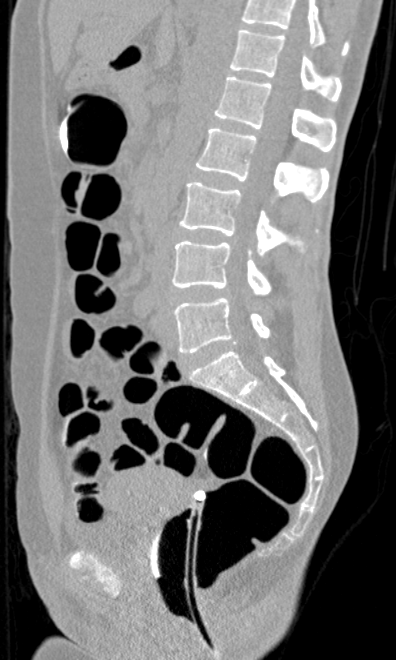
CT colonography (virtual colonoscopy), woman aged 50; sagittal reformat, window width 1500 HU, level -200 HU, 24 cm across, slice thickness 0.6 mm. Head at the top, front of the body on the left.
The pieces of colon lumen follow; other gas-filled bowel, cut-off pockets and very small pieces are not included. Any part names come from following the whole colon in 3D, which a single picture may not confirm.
In pixels: boxes by their left, top, right and bottom edges, outlines as x,y pairs in turn, points as (x, y).
Position: prone (face down), as the fluid layers on the front side.
The plane lies in the midline. The open lumen of the colon shows in 5 places.
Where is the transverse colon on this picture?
(l=60, t=94, r=126, b=164), 3.4 cm wide, 10% of it is fluid, tagged bright, near 1680 HU, up to 7 mm deep, fluid at (l=60, t=113, r=70, b=152).
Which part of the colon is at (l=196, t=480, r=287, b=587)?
Rectum, 3.5 cm wide, gas, with bright residue at its wall.
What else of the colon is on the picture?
Rectum, outline (188,510,188,517,184,519,186,537,180,586,184,589,184,599,191,619,183,614,175,614,172,608,170,610,158,580,163,575,152,573,148,557,152,540,166,529,168,522), 2.1 cm wide, about 15% fluid, tagged bright, near 640 HU, up to 9 mm deep, fluid at (l=148, t=532, r=162, b=575).
Sigmoid colon, outline (180,386,205,391,250,420,254,431,242,473,219,477,209,465,209,459,204,458,204,451,210,449,226,423,225,413,217,416,198,447,183,441,191,426,188,421,181,424,175,437,164,433,158,425,156,406,166,391), 2.3 cm wide, a trace of fluid.
Rectosigmoid region, (l=251, t=436, r=305, b=502), 2.7 cm wide, gas-filled, no fluid.